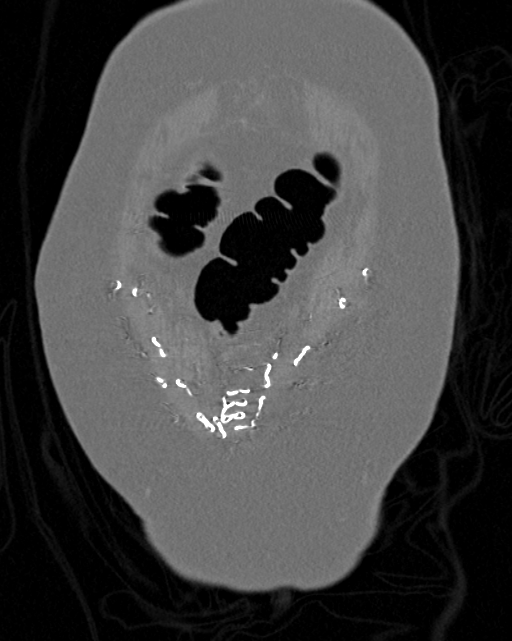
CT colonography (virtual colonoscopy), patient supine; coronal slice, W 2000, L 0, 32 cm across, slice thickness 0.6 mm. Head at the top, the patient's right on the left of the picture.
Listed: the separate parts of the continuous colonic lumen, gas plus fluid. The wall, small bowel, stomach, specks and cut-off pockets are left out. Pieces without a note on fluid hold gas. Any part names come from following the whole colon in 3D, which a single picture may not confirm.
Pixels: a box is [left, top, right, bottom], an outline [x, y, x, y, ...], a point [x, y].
The open lumen of the colon shows in 3 places.
1. Colonic loop, on the patient's right: [152, 186, 218, 254]; 2.1 cm wide.
2. Colonic loop, across the midline: outline [289, 170, 305, 171, 332, 189, 319, 218, 323, 232, 316, 241, 306, 242, 304, 254, 298, 254, 294, 247, 289, 249, 295, 263, 283, 269, 283, 280, 270, 278, 277, 291, 268, 300, 249, 302, 246, 318, 236, 320, 236, 329, 231, 333, 219, 319, 206, 319, 198, 310, 195, 296, 199, 276, 215, 258, 238, 265, 220, 251, 221, 239, 240, 215, 251, 212, 257, 220, 263, 220, 255, 209, 257, 202, 273, 197, 285, 209, 293, 208, 275, 190, 276, 179]; 3.5 cm wide.
3. Colonic loop, on the patient's left: [315, 156, 337, 181]; 1.0 cm wide.